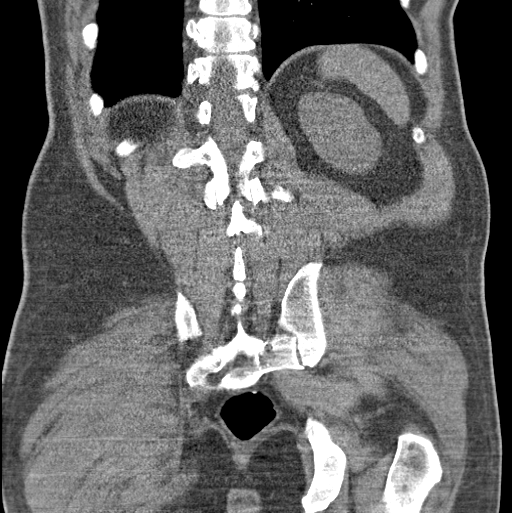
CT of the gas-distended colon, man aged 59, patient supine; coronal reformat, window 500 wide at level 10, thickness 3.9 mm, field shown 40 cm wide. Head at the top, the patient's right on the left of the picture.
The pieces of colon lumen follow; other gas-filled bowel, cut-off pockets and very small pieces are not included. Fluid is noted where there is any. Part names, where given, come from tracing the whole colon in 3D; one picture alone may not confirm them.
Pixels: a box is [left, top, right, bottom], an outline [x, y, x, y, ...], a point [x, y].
One piece of colon lumen.
1. Rectum, near the midline: [223, 394, 273, 438]; 3.0 cm wide.